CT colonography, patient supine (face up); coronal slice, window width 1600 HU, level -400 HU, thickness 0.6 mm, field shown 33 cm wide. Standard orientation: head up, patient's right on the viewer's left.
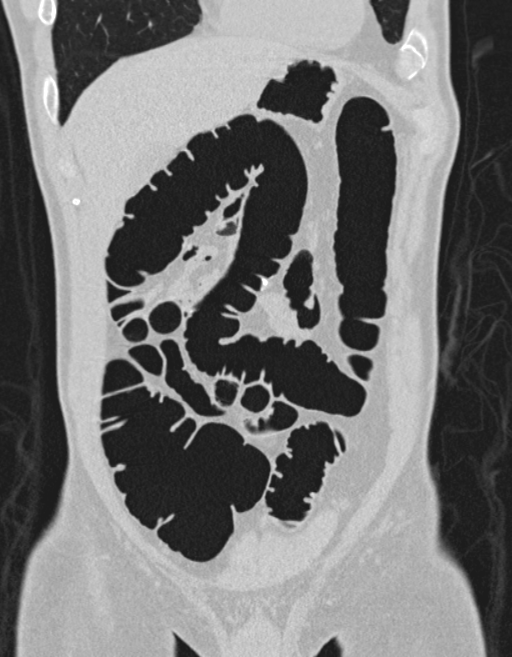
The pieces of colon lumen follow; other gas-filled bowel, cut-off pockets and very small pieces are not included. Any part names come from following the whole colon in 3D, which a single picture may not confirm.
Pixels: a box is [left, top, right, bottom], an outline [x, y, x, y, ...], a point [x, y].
6 separate pieces of colon lumen.
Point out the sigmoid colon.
On the patient's left, outline [320, 422, 325, 423, 332, 433, 337, 455, 333, 455, 332, 462, 323, 462, 318, 490, 310, 491, 309, 496, 302, 498, 309, 509, 303, 512, 301, 519, 280, 519, 270, 514, 273, 508, 266, 501, 266, 493, 275, 491, 270, 486, 272, 476, 283, 477, 283, 473, 276, 469, 277, 457, 283, 453, 290, 460, 293, 457, 293, 448, 288, 446, 291, 433, 302, 426, 308, 430, 310, 425], 2.4 cm wide, no fluid.
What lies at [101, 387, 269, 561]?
Cecum near the ascending colon, 4.8 cm wide, no fluid.
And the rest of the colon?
Ascending colon near the cecum, on the patient's right, [103, 360, 142, 392], 1.8 cm wide, no fluid.
Stretch from the transverse colon to the ascending colon, across the midline, outline [245, 115, 272, 121, 290, 137, 303, 162, 306, 191, 297, 229, 287, 235, 288, 253, 270, 259, 278, 264, 275, 273, 254, 274, 257, 290, 240, 284, 255, 297, 249, 309, 223, 305, 235, 314, 220, 315, 237, 320, 238, 327, 217, 342, 277, 337, 283, 345, 293, 340, 296, 348, 312, 341, 326, 362, 363, 388, 356, 414, 305, 407, 282, 391, 276, 396, 273, 383, 264, 380, 264, 367, 248, 382, 244, 369, 239, 379, 231, 370, 226, 374, 225, 365, 208, 374, 186, 349, 188, 320, 236, 258, 246, 202, 259, 185, 262, 163, 243, 169, 247, 181, 240, 188, 226, 182, 227, 194, 214, 195, 219, 204, 181, 236, 180, 250, 164, 268, 137, 270, 143, 280, 134, 285, 116, 283, 106, 269, 116, 231, 124, 217, 135, 218, 126, 213, 127, 202, 146, 185, 156, 191, 152, 177, 160, 171, 171, 176, 168, 165, 180, 152, 194, 161, 187, 146, 193, 137, 211, 132, 218, 139, 216, 129, 230, 130, 229, 122], 3.6 cm wide, filled with gas.
Splenic flexure running into the transverse colon, on the patient's left, [334, 97, 395, 350], 3.6 cm wide, gas-filled, no fluid.
Transverse colon, on the patient's left, [350, 355, 371, 379], 1.1 cm wide, gas-filled, no fluid.